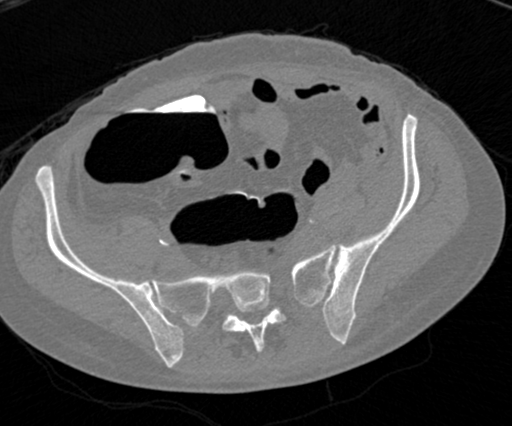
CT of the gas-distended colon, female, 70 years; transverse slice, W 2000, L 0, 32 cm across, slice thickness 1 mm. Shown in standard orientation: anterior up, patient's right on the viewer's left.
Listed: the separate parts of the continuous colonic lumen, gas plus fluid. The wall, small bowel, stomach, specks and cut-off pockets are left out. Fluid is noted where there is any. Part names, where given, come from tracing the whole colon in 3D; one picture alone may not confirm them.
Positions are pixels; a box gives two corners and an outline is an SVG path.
Patient prone (face down): fluid settles along the anterior wall.
Height: about 4 cm below the iliac crests. 2 separate pieces of colon lumen.
1. Colonic loop, on the patient's right: x1=85 y1=95 x2=227 y2=182; 4.5 cm wide; about 10% fluid, tagged (1570 HU), fluid at x1=125 y1=95 x2=215 y2=114.
2. Colonic loop, near the midline: x1=171 y1=193 x2=296 y2=244; 2.9 cm wide; gas, with bright residue at its wall.
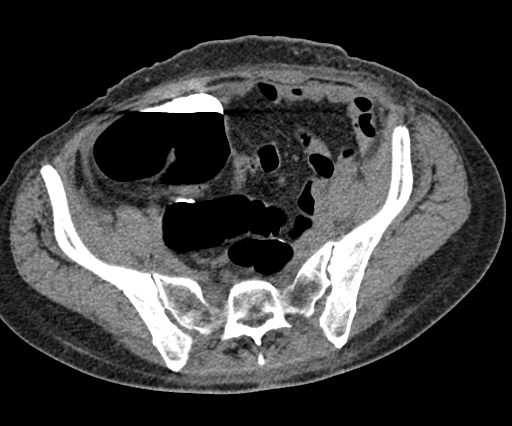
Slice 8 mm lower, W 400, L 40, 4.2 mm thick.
3 separate pieces of colon lumen.
1. Colonic loop, on the patient's right: x1=95 y1=94 x2=228 y2=180; 3.8 cm wide; fluid fills about 15%, contrast-tagged, about 1900 HU, up to 13 mm deep, fluid at x1=142 y1=94 x2=221 y2=114.
2. Colonic loop, near the midline: x1=164 y1=197 x2=277 y2=249; 2.7 cm wide; gas-filled; some tagged residue lies along the wall.
3. Colonic loop, near the midline: x1=230 y1=241 x2=290 y2=271; 1.8 cm wide.
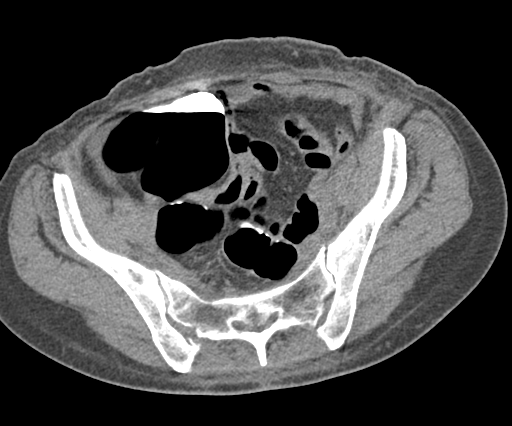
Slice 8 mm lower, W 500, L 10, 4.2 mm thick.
3 separate pieces of colon lumen.
1. Colonic loop, on the patient's right: outline M199 92L213 95L223 111L227 163L215 179L171 199L147 190L144 174L164 139L160 124L140 163L116 168L108 162L105 152L109 139L126 119Z; 4.0 cm wide; fluid fills about 15%, tagged (1910 HU), up to 15 mm deep, fluid at x1=141 y1=92 x2=223 y2=115.
2. Colonic loop, on the patient's right: x1=157 y1=204 x2=213 y2=251; 2.6 cm wide.
3. Colonic loop, near the midline: outline M247 229L268 238L266 246L268 251L276 244L290 246L294 250V260L281 275L271 277L259 274L253 266L241 265L229 256L225 248L226 241L241 230Z; 2.2 cm wide; gas-filled; some tagged residue lies along the wall.